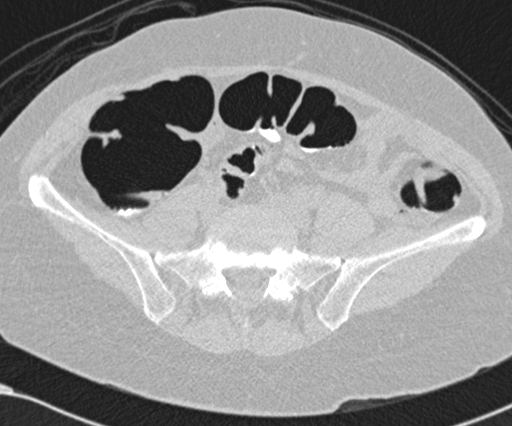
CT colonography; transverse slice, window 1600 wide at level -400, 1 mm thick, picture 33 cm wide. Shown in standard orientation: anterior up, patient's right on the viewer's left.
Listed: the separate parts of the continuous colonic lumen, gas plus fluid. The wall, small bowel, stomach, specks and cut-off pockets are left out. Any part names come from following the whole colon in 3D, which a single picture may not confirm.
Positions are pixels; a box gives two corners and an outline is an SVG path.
Position: supine, as the fluid layers on the back side.
Height: about 3 cm below the iliac crests. 7 separate pieces of colon lumen.
Cecum near the ascending colon, on the patient's right, at outline M187 76L208 82L213 95L210 118L198 131L169 122L164 126L182 141H195L200 147L199 158L169 189L126 192L128 199L145 201L149 207L136 214L121 213L103 200L87 178L82 151L89 139H100L104 148L110 139L119 140L122 134L118 128L92 130L91 120L105 104L124 100L127 92L142 91L163 81L177 82Z: 4.2 cm wide, a little fluid, tagged bright, near 260 HU, up to 6 mm deep, fluid at x1=115 y1=205 x2=149 y2=214. Transverse colon, near the midline, at outline M261 72L267 75L266 93L270 98L273 77L276 75L300 84V91L282 124H277L274 114L270 117V125L281 141H271L257 130L233 127L220 114L219 106L224 92L231 85Z: 3.1 cm wide, 5% of it is fluid, contrast-tagged, about 690 HU, fluid at x1=250 y1=126 x2=281 y2=141. Sigmoid colon, near the midline, at x1=223 y1=175 x2=242 y2=196: 0.8 cm wide, filled with gas. Sigmoid colon, near the midline, at outline M248 148L253 151L254 154L252 158L253 169L250 172L245 170L244 171L239 166L231 163L228 160L233 155L241 156L243 152Z: 1.0 cm wide, gas only. Transverse colon, on the patient's left, at outline M313 87L330 91L334 96L333 105L344 108L352 116L355 131L351 139L343 145L336 144L331 149L312 152L303 150L301 141L315 133L316 125L312 120L296 134L287 131L306 90Z: 2.4 cm wide, fluid fills about 5%, tagged bright, near 270 HU, up to 5 mm deep, fluid at x1=301 y1=145 x2=333 y2=152. Sigmoid-descending junction, on the patient's left, at x1=401 y1=183 x2=418 y2=206: 0.9 cm wide, gas only. Sigmoid-descending junction, on the patient's left, at x1=425 y1=174 x2=460 y2=210: 1.6 cm wide, gas-filled, no fluid.
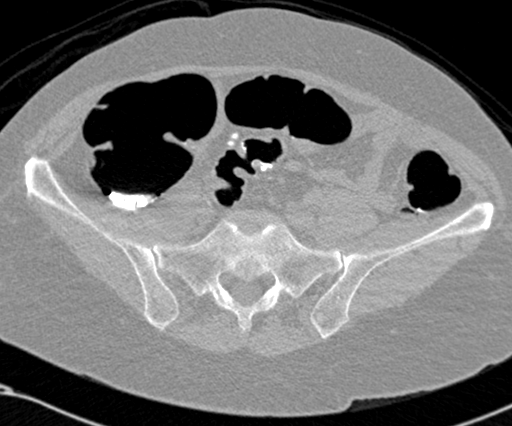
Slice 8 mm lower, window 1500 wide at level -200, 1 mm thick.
The open lumen of the colon shows in 4 places.
Cecum near the ascending colon, on the patient's right, at outline M181 74L198 75L210 83L216 104L213 122L197 139L182 140L165 131L161 135L164 141L191 156L188 168L156 200L136 211L122 209L103 193L92 174L97 163L95 152L111 151L113 143L108 139L91 145L84 136L85 121L93 109L104 110L109 106L99 102L117 88L137 82L156 83Z: 4.2 cm wide, 5% of it is fluid, contrast-tagged, about 1110 HU, up to 16 mm deep, fluid at x1=108 y1=187 x2=158 y2=211. Sigmoid colon, near the midline, at outline M274 139L278 141L280 146V153L275 158L270 161H264L257 157L253 158L249 162L253 172H249L238 165L231 169L232 173L243 182L239 186L240 194L231 204L221 203L216 192L232 188V184L219 176L216 169L227 151H234L241 159L246 160L247 146L245 142L247 140H258L270 144Z: 1.1 cm wide, gas-filled; some tagged residue lies along the wall. Transverse colon, near the midline, at x1=225 y1=76 x2=350 y2=143: 3.1 cm wide, no fluid. Sigmoid-descending junction, on the patient's left, at x1=408 y1=151 x2=459 y2=209: 2.4 cm wide, gas-filled, no fluid.
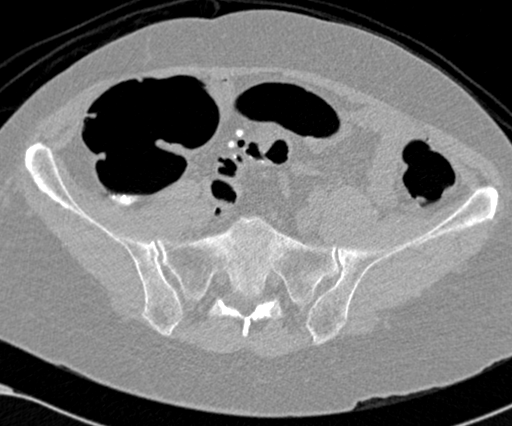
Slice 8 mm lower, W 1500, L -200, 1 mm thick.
Colon lumen: 6 pieces.
Cecum near the ascending colon, on the patient's right, at x1=83 y1=76 x2=218 y2=203: 4.4 cm wide, a little fluid, tagged (360 HU), up to 10 mm deep, fluid at x1=107 y1=189 x2=147 y2=203. Sigmoid colon, near the midline, at x1=212 y1=181 x2=235 y2=201: 1.0 cm wide, no fluid. Sigmoid colon, near the midline, at x1=219 y1=158 x2=235 y2=175: 0.6 cm wide, gas only. Transverse colon, near the midline, at x1=236 y1=83 x2=338 y2=136: 2.7 cm wide, gas only. Sigmoid colon, near the midline, at x1=266 y1=140 x2=287 y2=162: 1.1 cm wide, filled with gas. Sigmoid-descending junction, on the patient's left, at x1=403 y1=141 x2=454 y2=200: 2.7 cm wide, gas-filled, no fluid.